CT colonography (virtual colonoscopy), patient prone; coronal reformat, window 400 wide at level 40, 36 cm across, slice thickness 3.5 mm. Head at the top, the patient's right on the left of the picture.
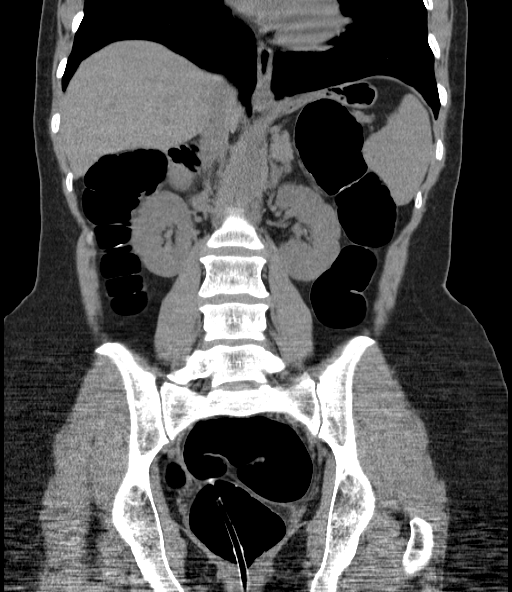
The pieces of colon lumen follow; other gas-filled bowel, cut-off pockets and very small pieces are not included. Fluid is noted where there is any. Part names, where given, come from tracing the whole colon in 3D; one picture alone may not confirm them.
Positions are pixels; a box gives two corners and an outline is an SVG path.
11 separate pieces of colon lumen.
| Part | Side | Place | Width | Content |
| --- | --- | --- | --- | --- |
| right colic (hepatic) flexure | on the patient's right | x1=84 y1=151 x2=164 y2=222 | 2.9 cm | gas |
| ascending colon near the right colic (hepatic) flexure | on the patient's right | x1=97 y1=227 x2=127 y2=246 | 1.4 cm | gas |
| ascending colon | on the patient's right | x1=103 y1=253 x2=137 y2=276 | 1.5 cm | gas |
| ascending colon near the cecum | on the patient's right | x1=110 y1=276 x2=139 y2=294 | 1.1 cm | gas |
| upper cecum or lowest ascending colon | on the patient's right | x1=115 y1=293 x2=143 y2=313 | 1.2 cm | gas |
| sigmoid colon near the rectum | across the midline | outline M253 418L288 427L300 441L311 471L299 496L270 498L241 478L243 469L265 465L266 449L237 464L221 452L204 450L198 457L219 459L223 470L202 476L190 470L185 450L188 437L198 425Z | 3.3 cm | gas |
| rectum | near the midline | outline M216 483L231 484L244 491L283 524L284 533L250 562H247L245 547L224 497L216 488L213 503L218 508L234 560L211 549L191 526V512L198 496L209 486L214 489Z | 2.9 cm | gas |
| loop of colon | near the midline | x1=227 y1=522 x2=244 y2=582 | 0.2 cm | gas-filled; some tagged residue lies along the wall |
| descending colon running into the left colic (splenic) flexure | on the patient's left | x1=296 y1=101 x2=365 y2=193 | 4.3 cm | gas |
| descending colon | on the patient's left | x1=312 y1=247 x2=373 y2=325 | 2.7 cm | gas |
| descending colon | on the patient's left | x1=337 y1=175 x2=394 y2=244 | 3.7 cm | gas |